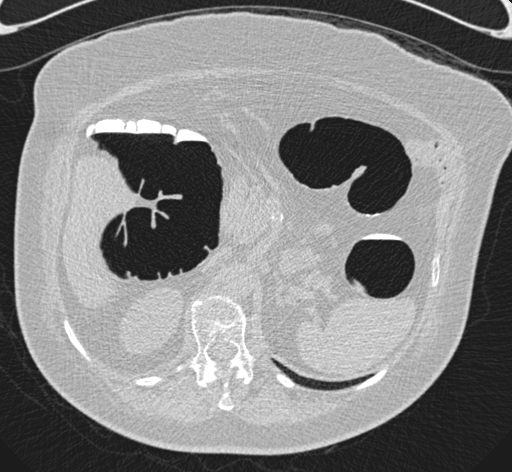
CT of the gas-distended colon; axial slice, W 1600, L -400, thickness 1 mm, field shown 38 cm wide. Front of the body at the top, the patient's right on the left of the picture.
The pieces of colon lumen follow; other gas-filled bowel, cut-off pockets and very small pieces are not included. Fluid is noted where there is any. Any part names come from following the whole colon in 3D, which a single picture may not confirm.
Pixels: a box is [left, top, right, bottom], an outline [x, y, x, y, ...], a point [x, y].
Position: prone (lying on the front), as the fluid layers on the anterior side.
The slice lies about 10 cm above the iliac crests. The open lumen of the colon shows in 3 places.
1. Colonic loop, on the patient's right: [87, 119, 221, 279]; 4.7 cm wide; 10% of it is fluid, tagged (860 HU), fluid at [87, 119, 205, 144].
2. Colonic loop, on the patient's left: [279, 117, 411, 213]; 4.3 cm wide.
3. Colonic loop, on the patient's left: [346, 235, 413, 297]; 4.2 cm wide; 5% of it is fluid, contrast-tagged, about 940 HU, up to 4 mm deep, fluid at [363, 235, 398, 240].